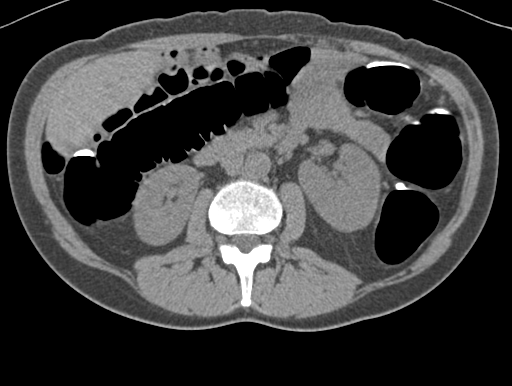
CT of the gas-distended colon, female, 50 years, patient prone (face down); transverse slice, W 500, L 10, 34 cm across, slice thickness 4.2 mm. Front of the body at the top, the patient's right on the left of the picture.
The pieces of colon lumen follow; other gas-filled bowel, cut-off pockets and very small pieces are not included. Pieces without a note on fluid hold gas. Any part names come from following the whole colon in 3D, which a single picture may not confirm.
Pixels: a box is [left, top, right, bottom], an outline [x, y, x, y, ...], a point [x, y].
Height: about 8 cm above the iliac crests. Colon lumen: 7 pieces.
| Part | Side | Place | Width | Content |
| --- | --- | --- | --- | --- |
| transverse colon running into the hepatic flexure | on the patient's right | outline [220, 83, 231, 86, 239, 109, 232, 121, 221, 124, 221, 132, 210, 128, 205, 138, 199, 130, 196, 134, 203, 143, 188, 149, 183, 146, 184, 157, 174, 161, 162, 154, 159, 161, 154, 157, 150, 160, 153, 166, 139, 168, 140, 177, 132, 178, 136, 187, 123, 212, 107, 218, 92, 213, 92, 219, 86, 221, 73, 213, 67, 203, 66, 184, 68, 167, 76, 152, 90, 151, 93, 168, 100, 170, 100, 145, 111, 143, 133, 120] | 3.1 cm | under 5% fluid, tagged (1010 HU), up to 5 mm deep, fluid at [74, 151, 93, 157] |
| transverse colon | near the midline | [236, 73, 267, 113] | 1.7 cm | gas |
| transverse colon | near the midline | [267, 74, 284, 104] | 1.0 cm | gas |
| transverse colon | on the patient's left | [345, 69, 364, 104] | 1.3 cm | gas |
| transverse colon | on the patient's left | [367, 62, 418, 112] | 2.9 cm | fluid fills about 10%, tagged bright, near 580 HU, up to 5 mm deep, fluid at [367, 62, 399, 69] |
| descending colon | on the patient's left | [377, 191, 437, 262] | 3.4 cm | gas |
| transverse colon | on the patient's left | outline [437, 110, 446, 112, 455, 126, 456, 133, 449, 134, 458, 140, 460, 160, 445, 184, 432, 187, 394, 173, 388, 165, 387, 156, 392, 144, 410, 127, 413, 130, 409, 134, 414, 137, 449, 141, 422, 121] | 3.1 cm | a little fluid, tagged (460 HU), up to 5 mm deep, fluid at [433, 110, 446, 116] |
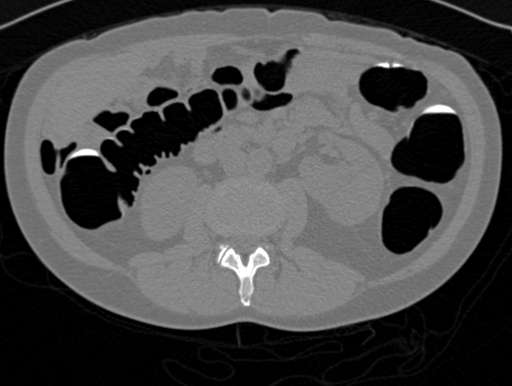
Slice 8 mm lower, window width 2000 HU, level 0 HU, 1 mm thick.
5 separate pieces of colon lumen.
| Part | Side | Place | Width | Content |
| --- | --- | --- | --- | --- |
| stretch from the transverse colon to the ascending colon | on the patient's right | outline [205, 90, 216, 93, 220, 117, 199, 130, 193, 140, 181, 142, 175, 155, 169, 151, 166, 156, 162, 150, 160, 156, 153, 155, 153, 164, 139, 162, 141, 173, 132, 171, 138, 182, 136, 189, 130, 191, 131, 204, 119, 193, 116, 197, 119, 217, 88, 228, 69, 216, 62, 200, 61, 181, 73, 153, 94, 150, 104, 167, 115, 173, 116, 167, 101, 151, 105, 140, 122, 147, 117, 134, 133, 134, 132, 122, 144, 113, 156, 112, 164, 122, 166, 107, 181, 103, 190, 112, 189, 99] | 3.6 cm | under 5% fluid, contrast-tagged, about 1180 HU, up to 7 mm deep, fluid at [71, 149, 98, 158] |
| transverse colon | near the midline | [223, 90, 235, 108] | 0.8 cm | gas |
| transverse colon | on the patient's left | [360, 63, 426, 110] | 2.9 cm | 5% of it is fluid, contrast-tagged, about 790 HU, up to 4 mm deep, fluid at [376, 63, 402, 68] |
| descending colon | on the patient's left | [382, 187, 441, 253] | 3.1 cm | gas |
| transverse colon | on the patient's left | [392, 104, 463, 182] | 3.7 cm | 5% of it is fluid, tagged (1090 HU), up to 7 mm deep, fluid at [423, 104, 454, 114] |
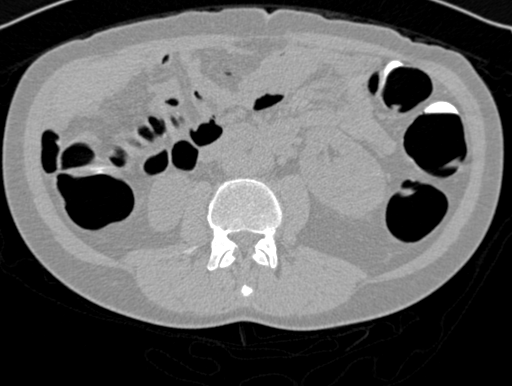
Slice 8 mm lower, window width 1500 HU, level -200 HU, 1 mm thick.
The open lumen of the colon shows in 7 places.
| Part | Side | Place | Width | Content |
| --- | --- | --- | --- | --- |
| ascending colon near the hepatic flexure | on the patient's right | [58, 174, 133, 228] | 3.4 cm | gas |
| ascending colon near the hepatic flexure | on the patient's right | [62, 145, 92, 167] | 1.3 cm | gas |
| hepatic flexure | on the patient's right | [149, 117, 163, 133] | 0.6 cm | gas |
| transverse colon | on the patient's left | [369, 74, 377, 92] | 0.6 cm | gas |
| transverse colon | on the patient's left | [384, 61, 431, 111] | 2.5 cm | fluid fills about 5%, tagged bright, near 950 HU, up to 7 mm deep, fluid at [388, 61, 403, 71] |
| descending colon | on the patient's left | [386, 181, 446, 241] | 2.9 cm | gas |
| transverse colon | on the patient's left | [404, 102, 465, 176] | 3.5 cm | about 10% fluid, tagged bright, near 1150 HU, up to 9 mm deep, fluid at [425, 102, 457, 114] |